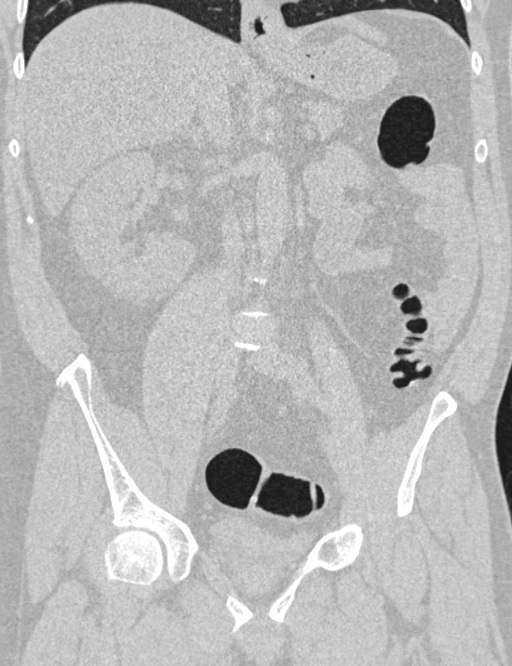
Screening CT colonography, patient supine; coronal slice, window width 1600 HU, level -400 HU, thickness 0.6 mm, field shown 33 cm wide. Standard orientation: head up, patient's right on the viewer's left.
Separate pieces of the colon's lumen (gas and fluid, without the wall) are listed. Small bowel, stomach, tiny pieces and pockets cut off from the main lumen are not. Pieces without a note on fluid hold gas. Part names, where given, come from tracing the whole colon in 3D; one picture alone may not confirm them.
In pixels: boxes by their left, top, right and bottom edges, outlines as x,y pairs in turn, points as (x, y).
Colon lumen: 7 pieces.
1. Sigmoid colon, near the midline: (l=206, t=449, r=260, b=507); 3.2 cm wide.
2. Sigmoid colon, near the midline: (l=257, t=473, r=311, b=516); 2.4 cm wide.
3. Descending colon running into the left colic (splenic) flexure, on the patient's left: (l=378, t=96, r=433, b=167); 3.2 cm wide.
4. Sigmoid-descending junction, on the patient's left: outline (400,361,410,363,416,362,414,370,418,373,422,372,426,367,430,368,430,372,425,377,419,376,412,378,405,386,398,387,395,385,394,381,396,379,404,378,406,374,401,370,392,371,391,367); 0.8 cm wide.
5. Descending colon, on the patient's left: (l=394, t=284, r=407, b=297); 0.8 cm wide.
6. Descending colon, on the patient's left: (l=402, t=297, r=420, b=312); 0.9 cm wide.
7. Descending colon, on the patient's left: (l=407, t=319, r=426, b=332); 0.9 cm wide.